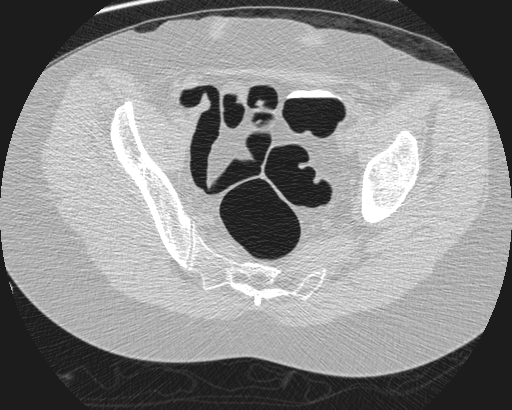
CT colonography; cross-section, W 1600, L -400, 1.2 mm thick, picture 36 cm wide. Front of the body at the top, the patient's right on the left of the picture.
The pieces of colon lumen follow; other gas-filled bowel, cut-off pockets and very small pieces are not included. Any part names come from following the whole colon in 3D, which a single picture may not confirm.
In pixels: boxes by their left, top, right and bottom edges, outlines as x,y pairs in turn, points as (x, y).
The fluid lies against the anterior wall of the bowel, so the patient is prone.
Level: about 10 cm below the iliac crests. Colon lumen: 3 pieces.
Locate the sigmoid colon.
On the patient's left, outline (288,145,298,146,306,152,307,160,299,161,297,167,301,170,310,167,314,171,312,182,317,185,324,181,330,188,329,200,325,203,316,206,295,204,267,176,265,167,272,149), 2.2 cm wide, gas-filled, no fluid; on the patient's left, (l=283, t=91, r=344, b=137), 2.9 cm wide, fluid fills about 15%, tagged (1010 HU), up to 7 mm deep, fluid at (l=288, t=91, r=340, b=100).
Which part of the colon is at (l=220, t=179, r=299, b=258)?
Upper rectum or lowest sigmoid colon, 4.2 cm wide, filled with gas.